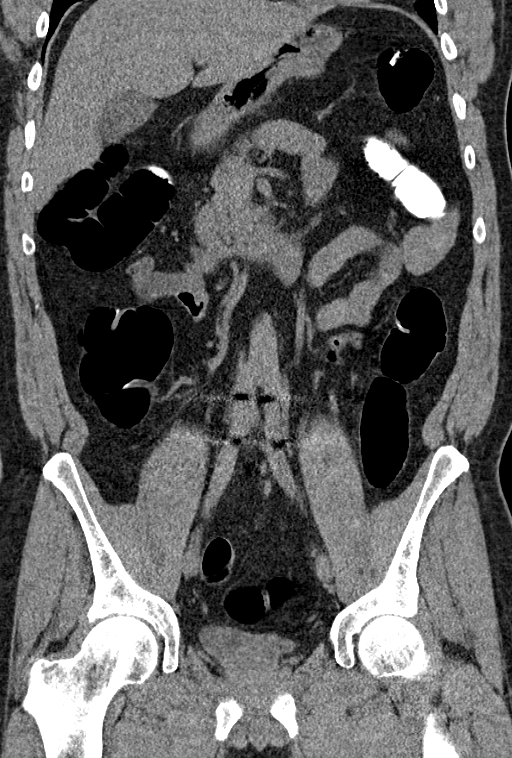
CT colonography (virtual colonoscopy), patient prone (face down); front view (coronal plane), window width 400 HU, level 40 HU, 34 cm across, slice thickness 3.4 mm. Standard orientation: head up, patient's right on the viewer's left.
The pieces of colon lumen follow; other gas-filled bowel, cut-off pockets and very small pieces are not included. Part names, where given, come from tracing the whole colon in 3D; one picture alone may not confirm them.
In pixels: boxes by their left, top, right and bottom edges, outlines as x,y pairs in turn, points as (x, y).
The open lumen of the colon shows in 11 places.
Transverse colon near the right colic (hepatic) flexure, on the patient's right, at outline (85,171,99,176,105,189,91,206,79,205,84,213,60,213,62,219,73,226,85,226,93,220,110,232,100,213,105,203,118,195,152,225,119,260,105,268,81,266,68,245,49,241,38,225,45,209): 2.7 cm wide, gas only. Upper cecum or lowest ascending colon, on the patient's right, at (l=81, t=307, r=171, b=394): 3.8 cm wide, filled with gas. Cecum, on the patient's right, at (l=99, t=390, r=146, b=424): 2.2 cm wide, gas-filled, no fluid. Transverse colon, on the patient's right, at (l=104, t=148, r=124, b=167): 1.1 cm wide, no fluid. Transverse colon running into the right colic (hepatic) flexure, on the patient's right, at outline (153,169,162,170,167,175,163,180,171,188,167,196,167,205,156,219,152,219,139,211,127,200,124,194,126,190,122,189,129,185,133,177,143,173,151,173): 2.6 cm wide, about 10% fluid, tagged bright, near 330 HU, fluid at (l=150, t=169, r=167, b=181). Sigmoid colon, on the patient's right, at (l=204, t=539, r=229, b=571): 1.4 cm wide, no fluid. Sigmoid colon, near the midline, at (l=228, t=591, r=262, b=620): 1.7 cm wide, gas only. Descending colon near the sigmoid colon, on the patient's left, at (l=361, t=378, r=406, b=486): 3.1 cm wide, gas only. Descending colon, on the patient's left, at outline (370,139,386,144,402,159,406,168,415,169,434,183,444,201,438,212,432,216,420,217,409,210,396,193,393,178,380,174,367,160,365,149): 2.4 cm wide, fluid-filled, almost no gas, tagged bright, near 1010 HU. Splenic flexure, on the patient's left, at outline (411,50,418,50,429,58,432,64,432,74,415,104,407,110,398,111,389,105,382,91,385,80,380,74,382,71,383,73,387,71,384,76,387,77): 2.6 cm wide, filled with gas. Descending colon, on the patient's left, at (l=382, t=292, r=444, b=380): 2.7 cm wide, gas only.